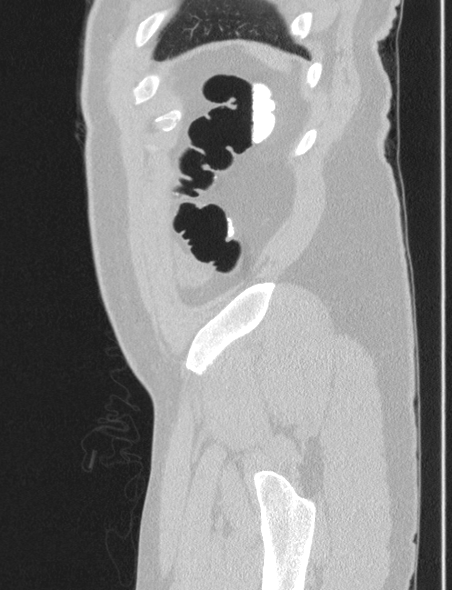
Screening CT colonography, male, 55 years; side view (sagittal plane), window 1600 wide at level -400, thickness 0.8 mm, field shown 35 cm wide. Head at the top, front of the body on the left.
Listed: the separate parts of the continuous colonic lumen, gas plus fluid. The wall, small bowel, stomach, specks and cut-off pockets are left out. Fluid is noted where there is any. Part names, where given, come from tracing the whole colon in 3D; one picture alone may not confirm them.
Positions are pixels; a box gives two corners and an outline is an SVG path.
Position: supine (lying on the back), as the fluid layers on the back side.
The plane lies 13 cm left of the midline. Colon lumen: 2 pieces.
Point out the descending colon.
Outline M183 204L194 205L198 209L215 205L225 218L230 219L233 234L223 239L226 243H236L238 254L229 269L219 270L213 259H199L192 252L193 245L189 244L191 239L183 236L186 230H176L174 223Z, 3.1 cm wide, about 5% fluid, contrast-tagged, about 540 HU, up to 7 mm deep, fluid at x1=225 y1=218 x2=233 y2=236; descending colon running into the left colic (splenic) flexure, outline M218 75L266 87L274 104L270 112L274 124L261 141L251 142L239 153L225 145L231 155L225 167L201 164L203 171L212 174L211 181L204 187L193 186L191 190L197 194L191 195L181 190L182 181L193 180L183 172L182 158L192 149L206 155L202 147L193 144L191 125L201 117L210 120L209 113L216 108L238 107L233 95L216 102L204 94V86Z, 3.1 cm wide, 20% of it is fluid, tagged (870 HU), up to 19 mm deep, fluid at x1=250 y1=85 x2=274 y2=142.